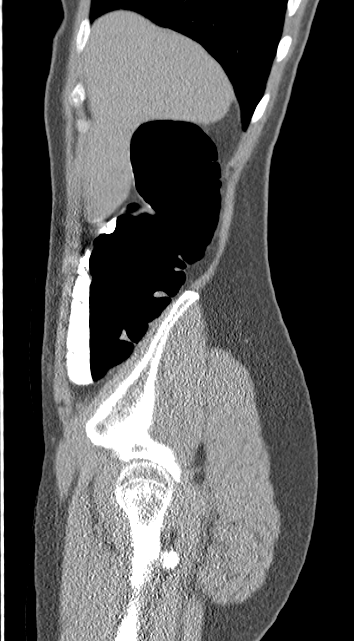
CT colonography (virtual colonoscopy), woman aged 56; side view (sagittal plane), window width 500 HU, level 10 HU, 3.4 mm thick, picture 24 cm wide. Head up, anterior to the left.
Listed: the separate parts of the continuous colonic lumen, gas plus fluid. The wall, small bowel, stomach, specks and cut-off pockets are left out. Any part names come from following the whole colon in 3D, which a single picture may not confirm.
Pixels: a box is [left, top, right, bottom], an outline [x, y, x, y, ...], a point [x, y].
The fluid lies against the front wall of the bowel, so the patient is prone (face down).
The plane lies 9 cm right of the midline. One piece of colon lumen.
1. Stretch from the hepatic flexure to the upper cecum or lowest ascending colon: outline [154, 122, 196, 126, 213, 144, 215, 158, 209, 162, 216, 163, 218, 168, 215, 224, 198, 258, 188, 261, 181, 253, 176, 254, 184, 266, 174, 265, 171, 269, 182, 273, 183, 280, 171, 295, 162, 288, 153, 290, 153, 299, 165, 297, 168, 301, 157, 315, 145, 321, 140, 338, 135, 341, 125, 327, 120, 329, 117, 340, 131, 345, 128, 354, 96, 378, 74, 380, 68, 370, 67, 338, 80, 261, 87, 251, 95, 252, 95, 241, 106, 233, 100, 230, 113, 218, 159, 215, 140, 193, 132, 162, 135, 133, 142, 125]; 5.2 cm wide; fluid fills about 10%, tagged (900 HU), up to 19 mm deep, fluid at [100, 217, 117, 232] and [67, 251, 94, 380].